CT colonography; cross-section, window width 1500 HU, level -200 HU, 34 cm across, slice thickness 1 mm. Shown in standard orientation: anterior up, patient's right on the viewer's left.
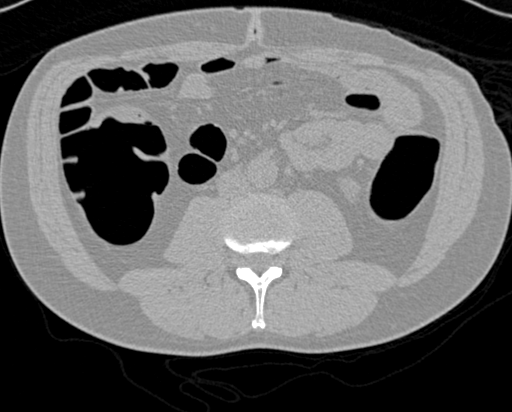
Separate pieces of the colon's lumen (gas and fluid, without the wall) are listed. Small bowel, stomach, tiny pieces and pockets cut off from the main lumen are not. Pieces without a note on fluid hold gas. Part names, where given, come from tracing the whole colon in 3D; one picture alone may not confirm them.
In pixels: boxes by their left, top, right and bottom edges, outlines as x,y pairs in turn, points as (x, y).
Position: prone, as the fluid layers on the anterior side.
Height: about 4 cm above the iliac crests. The open lumen of the colon shows in 2 places.
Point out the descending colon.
On the patient's left, (l=370, t=131, r=438, b=219), 3.5 cm wide, a little fluid, up to 3 mm deep, fluid at (l=411, t=131, r=424, b=135).
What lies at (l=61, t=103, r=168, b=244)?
Cecum near the ascending colon, 4.5 cm wide, about 10% fluid, not tagged, about 20 HU, fluid at (l=86, t=103, r=159, b=130).